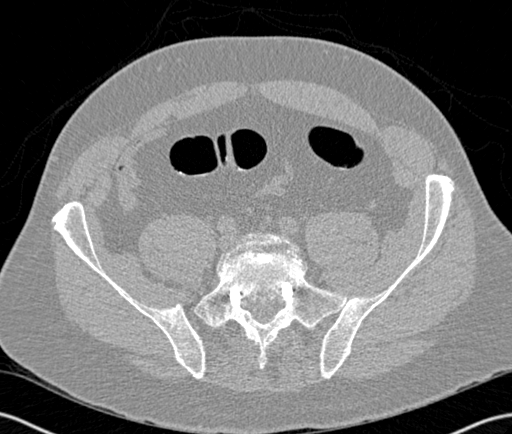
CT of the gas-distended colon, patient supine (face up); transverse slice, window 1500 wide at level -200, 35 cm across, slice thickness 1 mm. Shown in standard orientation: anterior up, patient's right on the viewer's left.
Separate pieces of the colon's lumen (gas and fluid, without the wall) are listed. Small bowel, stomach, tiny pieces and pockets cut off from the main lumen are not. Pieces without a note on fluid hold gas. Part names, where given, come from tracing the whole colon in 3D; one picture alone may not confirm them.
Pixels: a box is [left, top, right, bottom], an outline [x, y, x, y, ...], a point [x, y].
Level: about 5 cm below the top of the iliac crests. 4 separate pieces of colon lumen.
Sigmoid colon, on the patient's right, at [170, 136, 216, 173]: 2.5 cm wide. Sigmoid colon, near the midline, at [218, 136, 225, 161]: 0.5 cm wide. Sigmoid colon, near the midline, at [232, 129, 265, 168]: 2.2 cm wide. Sigmoid colon, on the patient's left, at [309, 127, 362, 167]: 2.3 cm wide.